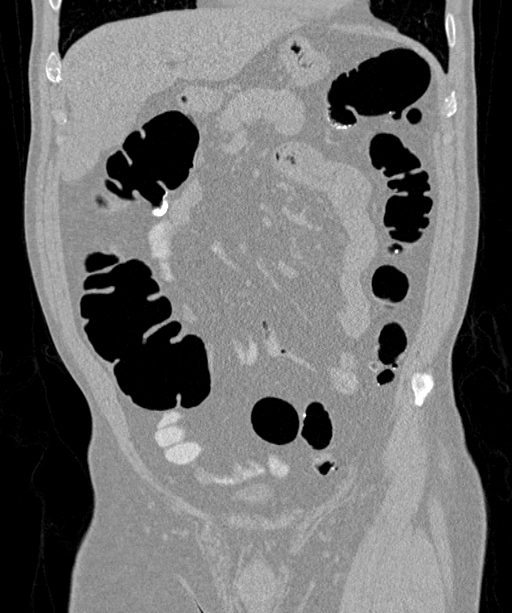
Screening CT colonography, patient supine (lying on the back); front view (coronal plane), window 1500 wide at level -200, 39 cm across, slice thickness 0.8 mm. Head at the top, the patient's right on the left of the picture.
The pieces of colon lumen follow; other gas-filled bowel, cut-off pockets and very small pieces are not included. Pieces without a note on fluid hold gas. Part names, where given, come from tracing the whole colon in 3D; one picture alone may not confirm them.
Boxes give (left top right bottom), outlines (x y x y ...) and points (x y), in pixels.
The open lumen of the colon shows in 12 places.
1. Cecum near the ascending colon, on the patient's right: outline (130 260 145 265 158 287 156 292 146 295 146 300 164 297 170 306 167 318 142 333 141 343 145 344 158 329 177 322 180 328 168 340 170 344 180 343 188 335 198 337 203 344 209 391 197 405 182 406 179 391 175 405 168 409 138 405 117 380 114 368 120 358 104 359 89 339 85 330 89 319 81 314 82 298 88 294 110 294 116 287 86 289 84 282); 4.7 cm wide.
2. Ascending colon, on the patient's right: outline (98 252 102 253 103 255 114 256 117 259 117 262 105 265 102 268 94 269 93 271 88 271 86 260 90 255); 1.2 cm wide.
3. Right colic (hepatic) flexure running into the ascending colon, on the patient's right: outline (166 112 183 114 197 130 192 166 186 178 175 188 156 180 164 192 158 205 153 205 136 188 131 190 131 199 117 195 106 181 120 190 123 186 108 174 108 159 120 151 130 167 133 160 123 147 125 140 134 131 144 139 145 123); 4.0 cm wide; gas-filled; some tagged residue lies along the wall.
4. Sigmoid colon, near the midline: (251 398 298 444); 3.2 cm wide.
5. Sigmoid colon, on the patient's left: (302 403 331 448); 2.1 cm wide.
6. Sigmoid colon, on the patient's left: (319 462 331 474); 0.6 cm wide.
7. Left colic (splenic) flexure running into the transverse colon, on the patient's left: outline (395 49 413 51 427 64 429 80 422 94 406 105 397 118 391 109 378 115 362 115 353 105 345 104 344 108 355 118 350 124 355 125 335 128 329 120 332 106 328 99 333 81 342 74 348 77 352 70 357 72 365 60); 4.3 cm wide; almost all gas.
8. Descending colon, on the patient's left: outline (378 134 398 138 401 145 419 161 418 167 408 171 410 175 421 172 427 175 429 189 422 195 430 198 431 205 422 216 427 218 428 223 417 228 419 237 410 242 393 238 390 231 395 231 396 227 387 226 384 222 389 198 406 197 409 193 388 185 389 181 404 179 405 171 388 176 384 174 384 166 377 168 372 163 371 140); 2.5 cm wide.
9. Junction of the sigmoid and descending colon, on the patient's left: (372 266 407 301); 2.3 cm wide.
10. Sigmoid colon, on the patient's left: (377 369 393 384); 0.9 cm wide.
11. Sigmoid colon, on the patient's left: (379 323 406 367); 1.9 cm wide.
12. Descending colon near the left colic (splenic) flexure, on the patient's left: (407 109 420 122); 0.9 cm wide.